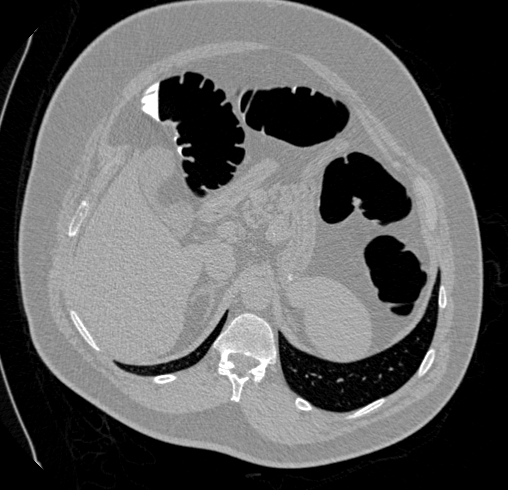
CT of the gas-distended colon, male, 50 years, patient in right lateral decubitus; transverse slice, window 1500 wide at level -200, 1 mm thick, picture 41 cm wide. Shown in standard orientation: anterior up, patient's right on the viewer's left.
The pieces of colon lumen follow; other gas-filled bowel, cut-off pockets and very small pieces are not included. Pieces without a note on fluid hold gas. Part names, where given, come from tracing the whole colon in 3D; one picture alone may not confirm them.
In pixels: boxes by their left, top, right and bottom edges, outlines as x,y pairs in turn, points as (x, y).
Level: about 15 cm above the top of the iliac crests. The open lumen of the colon shows in 6 places.
1. Loop of colon, on the patient's right: outline (155,93,157,119,143,109,146,103,142,101,144,97); 0.9 cm wide; fluid-filled, almost no gas, tagged bright, near 890 HU.
2. Transverse colon, on the patient's right: outline (186,72,203,77,199,88,208,79,214,92,222,90,225,98,219,104,231,105,238,121,235,126,241,127,244,134,243,141,233,145,244,150,241,161,226,161,235,167,229,172,231,178,224,184,218,183,217,188,202,184,202,196,186,181,189,175,182,163,193,163,195,158,182,153,183,148,192,145,190,142,177,143,180,122,161,120,159,116,161,81,179,76,178,82,182,84); 4.0 cm wide; gas, with bright residue at its wall.
3. Transverse colon, near the midline: (l=241, t=90, r=252, b=111); 0.6 cm wide.
4. Transverse colon, on the patient's left: (l=246, t=87, r=348, b=146); 4.2 cm wide.
5. Transverse colon near the splenic flexure, on the patient's left: (l=320, t=152, r=411, b=224); 3.5 cm wide.
6. Descending colon running into the splenic flexure, on the patient's left: outline (385,235,402,243,404,245,400,250,410,251,419,262,420,270,426,274,410,312,404,315,391,310,403,303,379,298,379,289,371,278,371,270,365,259,367,245,376,237); 3.8 cm wide.